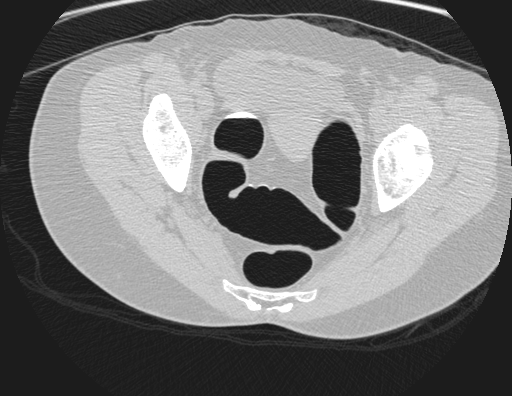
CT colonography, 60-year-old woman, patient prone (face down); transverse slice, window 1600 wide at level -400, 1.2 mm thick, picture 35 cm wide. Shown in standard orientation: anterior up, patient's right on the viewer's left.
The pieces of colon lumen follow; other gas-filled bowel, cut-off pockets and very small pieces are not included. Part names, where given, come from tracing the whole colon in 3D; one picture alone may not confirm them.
In pixels: boxes by their left, top, right and bottom edges, outlines as x,y pairs in turn, points as (x, y).
The slice lies about 10 cm below the iliac crests. 4 separate pieces of colon lumen.
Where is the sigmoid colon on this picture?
Across the midline, outline (213,161,235,162,243,170,244,181,228,191,230,199,247,187,282,189,339,238,326,247,313,249,300,243,268,243,230,230,209,209,204,195,203,175,207,164), 3.7 cm wide, filled with gas; near the midline, (l=214, t=113, r=262, b=157), 2.7 cm wide, 10% of it is fluid, contrast-tagged, about 970 HU, up to 4 mm deep, fluid at (l=227, t=113, r=256, b=118); on the patient's left, (l=313, t=122, r=360, b=229), 3.3 cm wide, no fluid.
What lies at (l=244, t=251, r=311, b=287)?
Rectosigmoid region, 2.4 cm wide, filled with gas.